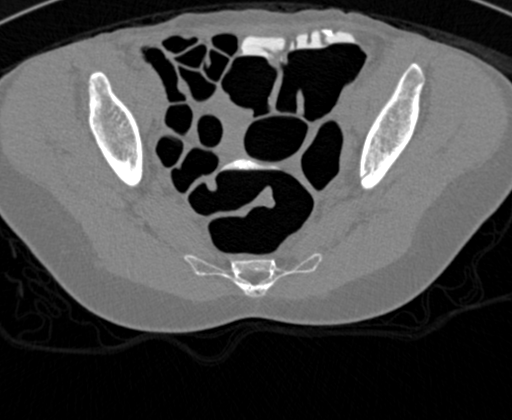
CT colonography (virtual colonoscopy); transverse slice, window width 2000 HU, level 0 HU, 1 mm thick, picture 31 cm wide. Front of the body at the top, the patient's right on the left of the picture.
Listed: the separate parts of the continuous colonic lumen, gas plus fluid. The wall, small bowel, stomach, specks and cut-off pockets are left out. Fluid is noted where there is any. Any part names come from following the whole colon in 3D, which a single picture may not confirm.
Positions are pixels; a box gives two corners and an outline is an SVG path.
The fluid lies against the front wall of the bowel, so the patient is prone.
The slice lies about 8 cm below the top of the iliac crests. The open lumen of the colon shows in 5 places.
1. Sigmoid colon, across the midline: outline M238 160L252 161L259 171H280L291 176L312 199L311 210L300 226L269 252L221 250L209 229L216 219L244 218L258 207L272 209L276 201L269 184L234 209L203 214L189 201L192 192L202 184L215 192L217 176L226 165Z; 2.6 cm wide; about 5% fluid, tagged bright, near 930 HU, up to 7 mm deep, fluid at x1=223 y1=160 x2=259 y2=171.
2. Transverse colon, near the midline: outline M256 43L258 49L266 54L264 59L275 71V77L266 97L267 112L254 116L253 108L239 105L231 99L230 94L223 88L222 81L230 71L234 60L242 57Z; 2.7 cm wide; 10% of it is fluid, contrast-tagged, about 740 HU, fluid at x1=243 y1=43 x2=266 y2=58.
3. Sigmoid colon, near the midline: x1=245 y1=117 x2=306 y2=160; 2.5 cm wide.
4. Transverse colon, on the patient's left: outline M327 32L345 33L357 41L365 55L359 70L342 86L329 111L313 120L304 116L305 97L300 87L295 92V111L278 109L283 66L289 62L291 45L298 36L322 37Z; 3.5 cm wide; 15% of it is fluid, tagged (730 HU), up to 12 mm deep, fluid at x1=291 y1=32 x2=357 y2=51.
5. Sigmoid colon, on the patient's left: x1=302 y1=122 x2=341 y2=189; 2.1 cm wide.